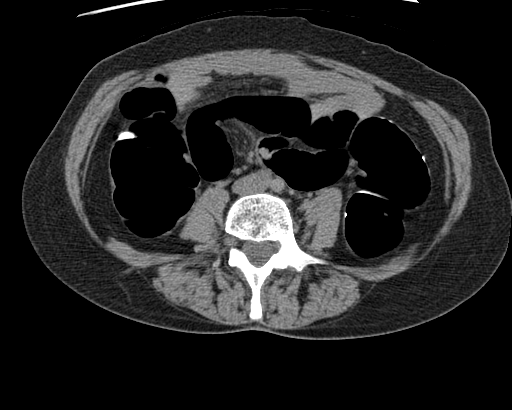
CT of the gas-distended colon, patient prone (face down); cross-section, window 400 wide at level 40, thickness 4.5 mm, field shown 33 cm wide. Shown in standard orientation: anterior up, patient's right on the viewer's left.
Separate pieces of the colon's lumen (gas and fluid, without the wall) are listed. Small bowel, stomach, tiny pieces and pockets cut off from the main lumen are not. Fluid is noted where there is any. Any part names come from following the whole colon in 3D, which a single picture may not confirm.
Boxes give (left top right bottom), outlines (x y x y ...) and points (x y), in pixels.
The slice lies at the iliac crests. 3 separate pieces of colon lumen.
Colonic loop, on the patient's right, at (112 121 197 235): 4.3 cm wide. Colonic loop, on the patient's left, at (346 194 401 254): 2.7 cm wide, gas-filled; some tagged residue lies along the wall. Colonic loop, on the patient's left, at (352 120 427 204): 3.4 cm wide.